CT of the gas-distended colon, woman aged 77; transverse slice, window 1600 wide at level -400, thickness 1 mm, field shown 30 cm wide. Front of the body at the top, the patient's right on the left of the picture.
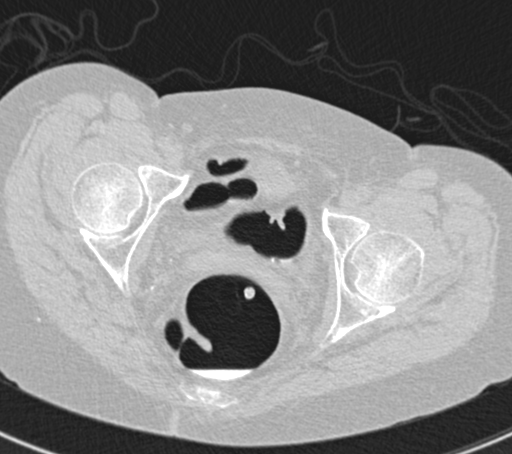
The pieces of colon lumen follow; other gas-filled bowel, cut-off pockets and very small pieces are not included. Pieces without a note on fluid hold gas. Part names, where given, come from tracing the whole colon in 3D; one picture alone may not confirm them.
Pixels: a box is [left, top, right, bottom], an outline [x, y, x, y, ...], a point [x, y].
The fluid lies against the back wall of the bowel, so the patient is supine.
Height: about 12 cm below the iliac crests. 2 separate pieces of colon lumen.
1. Rectum near the sigmoid colon: [166, 276, 279, 379]; 4.2 cm wide; about 5% fluid, tagged bright, near 820 HU, up to 7 mm deep, fluid at [189, 368, 251, 379].
2. Sigmoid colon, near the midline: [229, 209, 304, 256]; 1.8 cm wide.
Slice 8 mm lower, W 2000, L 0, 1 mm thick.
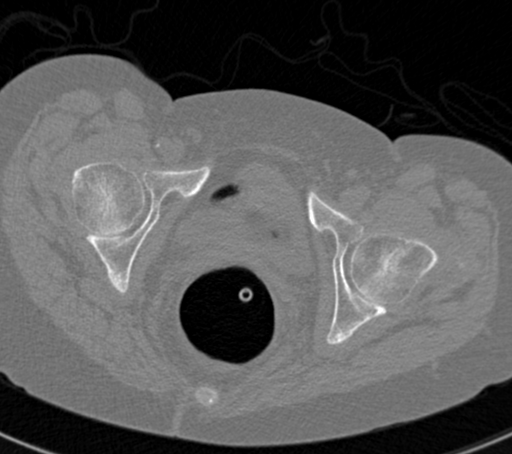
The open lumen of the colon shows in one place.
1. Rectum: [180, 268, 273, 362]; 5.2 cm wide.
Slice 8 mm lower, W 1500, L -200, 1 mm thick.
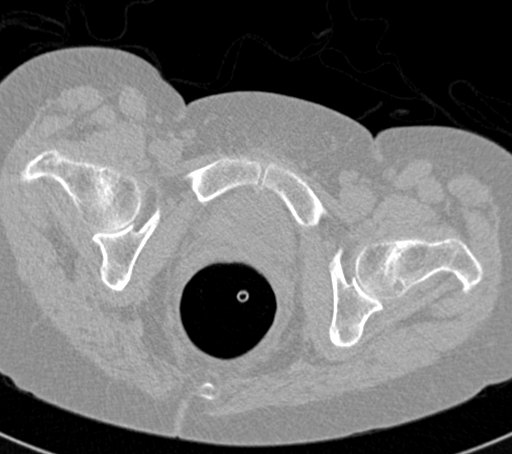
Colon lumen: one piece.
1. Rectum: [180, 264, 275, 358]; 5.2 cm wide.